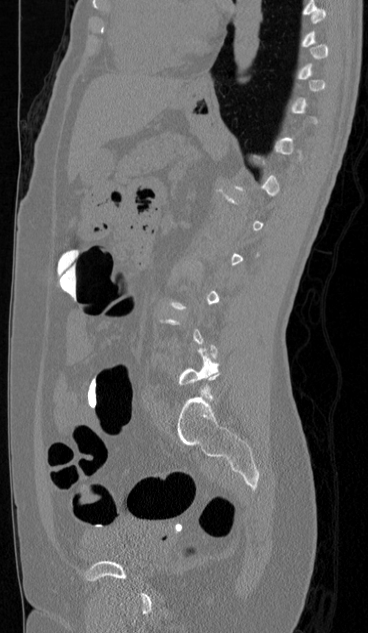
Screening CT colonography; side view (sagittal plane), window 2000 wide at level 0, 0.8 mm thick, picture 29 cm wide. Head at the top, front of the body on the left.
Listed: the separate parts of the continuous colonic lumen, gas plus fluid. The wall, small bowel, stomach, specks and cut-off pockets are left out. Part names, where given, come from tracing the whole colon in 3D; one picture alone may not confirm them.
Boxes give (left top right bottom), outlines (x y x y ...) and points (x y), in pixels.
Position: prone, as the fluid layers on the front side.
The plane lies 2 cm left of the midline. Colon lumen: 6 pieces.
1. Transverse colon: (58 246 118 314); 3.6 cm wide; about 30% fluid, tagged bright, near 1060 HU, up to 17 mm deep, fluid at (58 251 79 302).
2. Sigmoid colon: outline (93 486 104 488 114 504 116 515 108 523 92 523 81 519 74 513 73 499 76 495 79 497 77 499 77 504 80 506 92 504 102 498 100 494 94 492 92 488); 1.8 cm wide; filled with gas.
3. Sigmoid colon near the descending colon: (88 366 131 433); 3.4 cm wide; 10% of it is fluid, tagged (2000 HU), up to 8 mm deep, fluid at (88 379 97 407).
4. Transverse colon: outline (127 298 130 298 132 301 132 307 128 312 120 315 106 313 114 305); 1.1 cm wide; gas-filled, no fluid.
5. Sigmoid colon: (127 472 195 519); 3.1 cm wide; gas only.
6. Upper rectum or lowest sigmoid colon: (199 498 233 536); 2.4 cm wide; filled with gas.